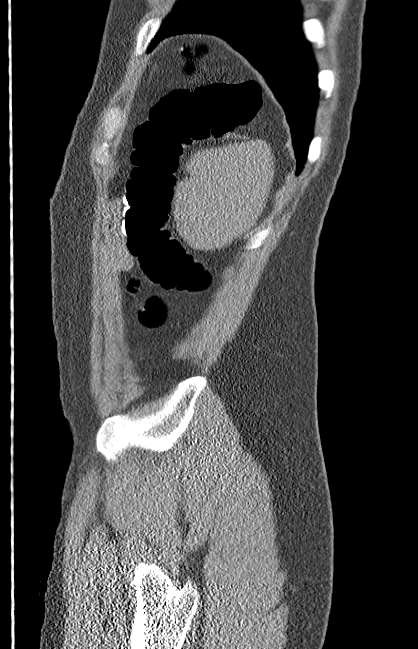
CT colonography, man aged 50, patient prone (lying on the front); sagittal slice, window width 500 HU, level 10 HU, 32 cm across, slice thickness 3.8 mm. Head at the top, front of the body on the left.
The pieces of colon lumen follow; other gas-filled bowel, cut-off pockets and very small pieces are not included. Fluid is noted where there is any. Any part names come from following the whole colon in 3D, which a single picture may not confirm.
Boxes give (left top right bottom), outlines (x y x y ...) and points (x y), in pixels.
The plane lies 12 cm left of the midline. Colon lumen: one piece.
1. Colon: outline (245 83 253 83 260 97 258 108 248 120 218 135 209 125 205 137 194 138 189 134 188 142 178 143 181 152 169 173 174 179 169 186 168 211 156 230 167 232 166 239 177 242 192 263 201 268 199 275 205 273 208 278 199 288 178 288 177 283 164 287 144 271 140 256 131 252 128 243 126 217 132 205 127 198 127 184 136 180 132 172 141 167 132 161 138 150 134 145 135 132 151 121 153 107 172 93 192 94 213 84); 3.4 cm wide; gas, with bright residue at its wall.